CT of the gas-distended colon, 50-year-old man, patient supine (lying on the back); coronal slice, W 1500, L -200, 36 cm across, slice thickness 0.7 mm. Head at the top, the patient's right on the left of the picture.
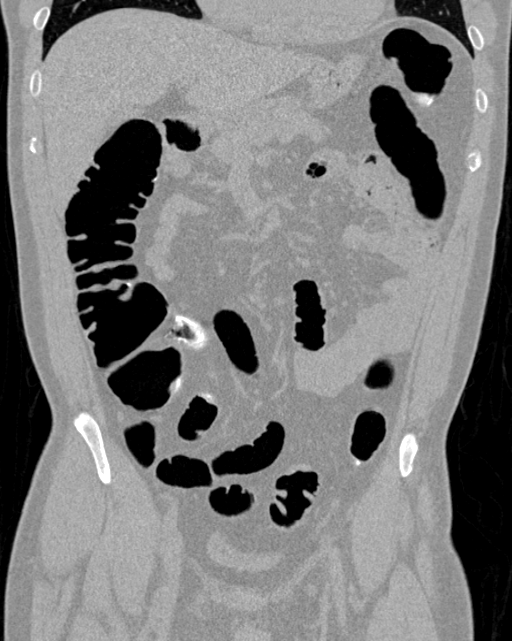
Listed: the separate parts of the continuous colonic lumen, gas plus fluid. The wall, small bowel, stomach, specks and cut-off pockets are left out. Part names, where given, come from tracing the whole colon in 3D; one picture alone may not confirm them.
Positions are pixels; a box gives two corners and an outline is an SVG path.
The open lumen of the colon shows in 8 places.
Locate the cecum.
On the patient's right, x1=108 y1=348 x2=179 y2=409, 3.4 cm wide, gas-filled, no fluid.
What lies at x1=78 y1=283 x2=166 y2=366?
Cecum-ascending junction, 3.4 cm wide, no fluid.
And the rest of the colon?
Hepatic flexure running into the ascending colon, on the patient's right, outline M133 120L153 125L161 149L155 175L150 180L151 192L137 193L145 200L143 205L129 203L137 212L135 217L114 220L116 224H133L132 242H113L129 247L131 254L76 271L89 259L84 257L73 263L68 241H84L88 236L67 234L66 211L80 191L78 184L91 181L86 171L91 167L100 169L94 159L96 152L123 124Z, 3.9 cm wide, filled with gas.
Ascending colon, on the patient's right, outline M121 265L134 266L136 270L135 275L132 277H126L125 279H121L120 277H112L106 283L95 282L88 287H78V276L88 273L96 274L102 272L104 269H112Z, 0.9 cm wide, no fluid.
Sigmoid colon, near the midline, outline M297 472L315 473L317 485L311 493L305 488L301 490L302 495L309 504L303 509L299 518L294 519L288 525H281L272 518L270 506L274 504L281 515L286 517V506L277 496L285 499L288 491L285 488H277L276 484L282 476H289Z, 1.4 cm wide, no fluid.
Junction of the sigmoid and descending colon, on the patient's left, x1=351 y1=411 x2=384 y2=459, 2.1 cm wide, gas only.
Descending colon, on the patient's left, outline M379 86H389L398 92L415 127L434 146L444 186L437 217H428L419 210L409 178L379 144L377 123L370 113L372 93Z, 3.0 cm wide, no fluid.
Left colic (splenic) flexure, on the patient's left, outline M397 29L414 31L429 44L447 49L450 55L447 61L451 67L438 92L412 90L406 83L399 59L395 55L386 57L383 50L384 40Z, 3.1 cm wide, gas only.